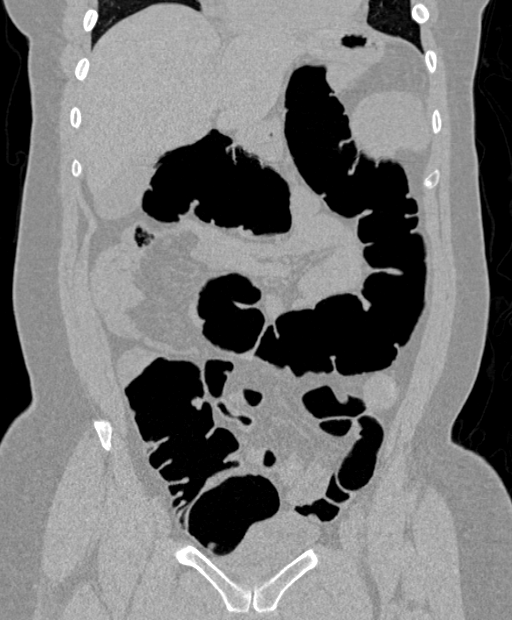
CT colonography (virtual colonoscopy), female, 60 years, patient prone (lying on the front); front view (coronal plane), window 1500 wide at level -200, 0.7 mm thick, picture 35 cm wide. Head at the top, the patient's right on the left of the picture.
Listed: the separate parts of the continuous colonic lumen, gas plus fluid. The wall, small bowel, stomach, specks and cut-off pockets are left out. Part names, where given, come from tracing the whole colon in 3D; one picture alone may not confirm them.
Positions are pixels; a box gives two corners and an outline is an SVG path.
Colon lumen: 7 pieces.
1. Colonic loop, on the patient's right: outline M157 358L196 366L202 396L193 397L190 404L200 411L207 402L213 422L204 438L207 440L217 428H223L237 442V448L221 461L237 463L208 476L186 504L184 498L173 504L184 491L173 495L169 486L186 484L190 478L169 481L161 474L160 470L173 461L171 457L156 468L150 462L153 452L170 436L144 440L135 419L136 411L125 391Z; 4.0 cm wide; gas-filled, no fluid.
2. Colonic loop, near the midline: outline M212 129L230 138L224 150L227 155L231 151L234 165L236 148L240 152L241 149L246 157L256 159L261 169L268 168L285 181L290 214L285 232L255 234L242 224L226 227L216 225L213 218L202 220L195 213L200 204L196 198L189 202L187 211L176 215L177 220H159L144 210V194L153 190L150 183L162 164L160 159L166 152L201 140Z; 4.2 cm wide; gas-filled, no fluid.
3. Colonic loop, near the midline: outline M247 475L268 480L277 493V510L269 517L253 521L228 552L216 553L218 543L209 541L204 546L190 533L191 509L205 492L229 478Z; 3.8 cm wide; gas-filled, no fluid.
4. Colonic loop, near the midline: x1=198 y1=273 x2=263 y2=353; 2.9 cm wide; gas only.
5. Colonic loop, on the patient's left: outline M303 66L323 67L328 96L347 117L350 136L337 143L341 150L352 141L356 150L347 175H353L361 155L376 169L381 162L397 164L406 179L404 197L415 201L416 212L403 217L417 218L409 233L419 235L423 245V305L408 339L392 344L396 354L381 369L344 375L332 354L330 371L296 375L288 364L280 367L256 354L268 327L277 340L280 336L279 316L312 311L320 301L343 294L355 295L367 312L372 304L362 293L366 279L379 272L404 274L395 267H372L364 256L374 243L360 239L359 220L373 209L352 217L332 210L327 194L313 190L294 161L285 134L286 91Z; 4.1 cm wide; gas-filled, no fluid.
6. Colonic loop, on the patient's left: x1=352 y1=90 x2=428 y2=155; 4.2 cm wide; filled with fluid, not tagged, about 40 HU.
7. Colonic loop, on the patient's left: x1=364 y1=382 x2=401 y2=405; 1.5 cm wide; fluid-filled, almost no gas, not tagged, about 60 HU.